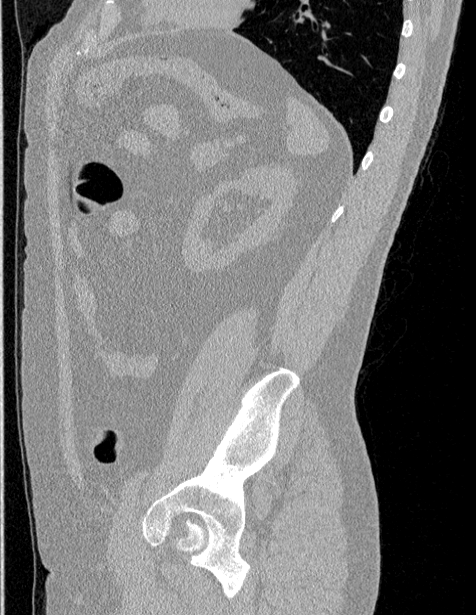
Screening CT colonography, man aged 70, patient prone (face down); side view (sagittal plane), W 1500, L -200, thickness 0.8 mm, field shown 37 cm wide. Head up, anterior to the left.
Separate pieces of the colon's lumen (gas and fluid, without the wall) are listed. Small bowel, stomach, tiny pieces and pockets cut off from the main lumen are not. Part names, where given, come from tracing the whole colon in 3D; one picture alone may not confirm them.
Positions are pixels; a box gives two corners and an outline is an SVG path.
The plane lies 6 cm left of the midline. Colon lumen: 2 pieces.
Transverse colon at x1=76 y1=163 x2=122 y2=204: 2.5 cm wide, no fluid. Sigmoid colon at x1=95 y1=431 x2=115 y2=462: 1.4 cm wide, gas-filled, no fluid.